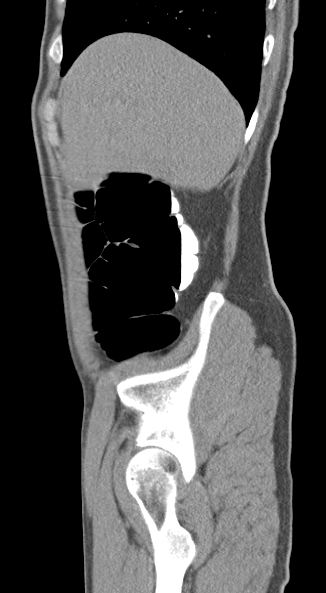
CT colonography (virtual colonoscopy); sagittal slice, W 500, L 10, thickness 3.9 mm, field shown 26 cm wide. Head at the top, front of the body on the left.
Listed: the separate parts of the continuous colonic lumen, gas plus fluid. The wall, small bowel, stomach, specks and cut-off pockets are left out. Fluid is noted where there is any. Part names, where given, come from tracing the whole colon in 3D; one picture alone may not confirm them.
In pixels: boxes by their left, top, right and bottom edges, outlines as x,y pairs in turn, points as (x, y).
The fluid lies against the posterior wall of the bowel, so the patient is supine (face up).
The plane lies 9 cm right of the midline. Colon lumen: one piece.
1. Stretch from the ascending colon to the cecum: (l=90, t=175, r=199, b=357); 5.0 cm wide; 10% of it is fluid, tagged bright, near 520 HU, up to 23 mm deep, fluid at (l=169, t=194, r=178, b=212) and (l=171, t=215, r=199, b=291).